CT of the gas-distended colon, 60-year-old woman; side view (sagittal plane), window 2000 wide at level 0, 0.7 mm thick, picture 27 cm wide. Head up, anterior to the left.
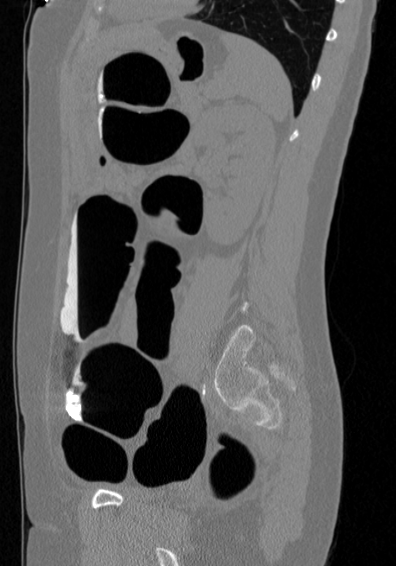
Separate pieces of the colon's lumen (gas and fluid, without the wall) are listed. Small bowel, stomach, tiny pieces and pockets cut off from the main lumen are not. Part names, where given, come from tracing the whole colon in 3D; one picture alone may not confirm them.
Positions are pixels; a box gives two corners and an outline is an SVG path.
The fluid lies against the front wall of the bowel, so the patient is prone.
The plane lies 5 cm left of the midline. Colon lumen: 8 pieces.
| Part | Place | Width | Content |
| --- | --- | --- | --- |
| transverse colon | x1=60 y1=196 x2=136 y2=340 | 4.1 cm | about 20% fluid, tagged bright, near 680 HU, up to 15 mm deep, fluid at x1=60 y1=218 x2=81 y2=340 |
| sigmoid colon | x1=62 y1=425 x2=126 y2=482 | 3.1 cm | gas-filled, no fluid |
| transverse colon | x1=66 y1=344 x2=161 y2=438 | 4.5 cm | about 10% fluid, contrast-tagged, about 1770 HU, up to 13 mm deep, fluid at x1=73 y1=363 x2=83 y2=383 and x1=66 y1=388 x2=85 y2=419 |
| transverse colon | x1=98 y1=53 x2=188 y2=164 | 3.4 cm | about 5% fluid, contrast-tagged, about 520 HU, up to 7 mm deep, fluid at x1=98 y1=71 x2=107 y2=139 |
| sigmoid colon | x1=133 y1=386 x2=205 y2=485 | 3.9 cm | no fluid |
| sigmoid colon | x1=136 y1=242 x2=180 y2=359 | 2.4 cm | no fluid |
| sigmoid colon | x1=142 y1=176 x2=201 y2=234 | 2.4 cm | gas-filled, no fluid |
| rectum | x1=211 y1=435 x2=253 y2=497 | 2.8 cm | gas only |